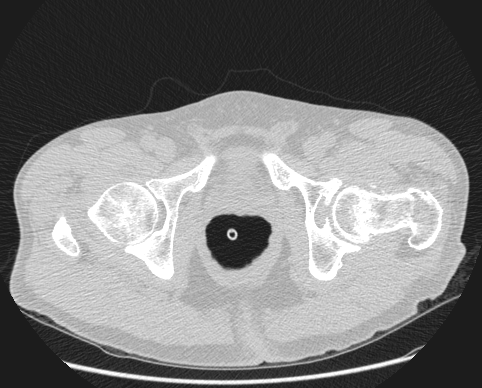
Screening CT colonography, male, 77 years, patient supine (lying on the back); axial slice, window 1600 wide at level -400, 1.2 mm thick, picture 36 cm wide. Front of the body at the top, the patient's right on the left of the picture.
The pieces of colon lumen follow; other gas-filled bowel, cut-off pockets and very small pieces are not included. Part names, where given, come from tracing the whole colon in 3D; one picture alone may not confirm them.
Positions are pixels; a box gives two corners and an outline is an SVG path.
Level: about 16 cm below the iliac crests. The open lumen of the colon shows in one place.
1. Rectum, near the midline: x1=206 y1=215 x2=270 y2=267; 3.7 cm wide; gas-filled, no fluid.